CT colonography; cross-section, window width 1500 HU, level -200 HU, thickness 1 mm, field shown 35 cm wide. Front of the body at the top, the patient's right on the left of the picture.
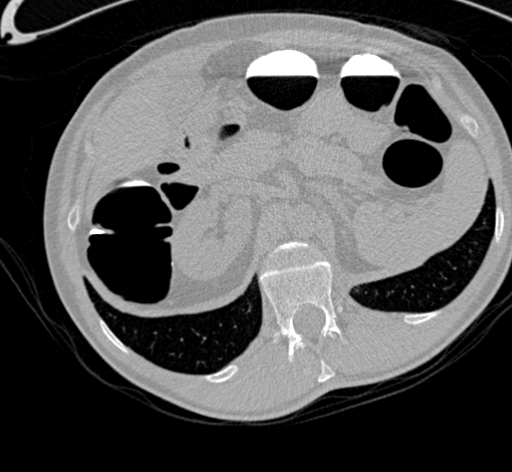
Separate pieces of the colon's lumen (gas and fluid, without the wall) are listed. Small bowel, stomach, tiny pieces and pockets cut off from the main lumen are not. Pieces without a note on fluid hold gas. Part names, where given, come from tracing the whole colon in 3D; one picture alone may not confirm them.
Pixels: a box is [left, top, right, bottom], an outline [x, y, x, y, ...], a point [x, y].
Patient prone (face down): fluid settles along the anterior wall.
Height: about 11 cm above the iliac crests. Colon lumen: 5 pieces.
1. Right colic (hepatic) flexure running into the ascending colon, on the patient's right: [88, 181, 171, 302]; 4.8 cm wide; under 5% fluid, tagged bright, near 710 HU, up to 5 mm deep, fluid at [122, 181, 149, 187].
2. Transverse colon, near the midline: [247, 50, 318, 109]; 4.0 cm wide; 50% of it is fluid, tagged bright, near 880 HU, up to 21 mm deep, fluid at [247, 50, 318, 79].
3. Transverse colon, on the patient's left: [341, 54, 398, 110]; 3.6 cm wide; about 40% fluid, tagged (930 HU), up to 17 mm deep, fluid at [341, 54, 398, 78].
4. Descending colon near the splenic flexure, on the patient's left: [383, 140, 441, 186]; 3.2 cm wide.
5. Transverse colon, on the patient's left: outline [409, 85, 421, 86, 445, 116, 450, 125, 450, 134, 445, 140, 431, 140, 412, 132, 406, 124, 400, 125, 395, 121, 398, 101]; 2.5 cm wide.
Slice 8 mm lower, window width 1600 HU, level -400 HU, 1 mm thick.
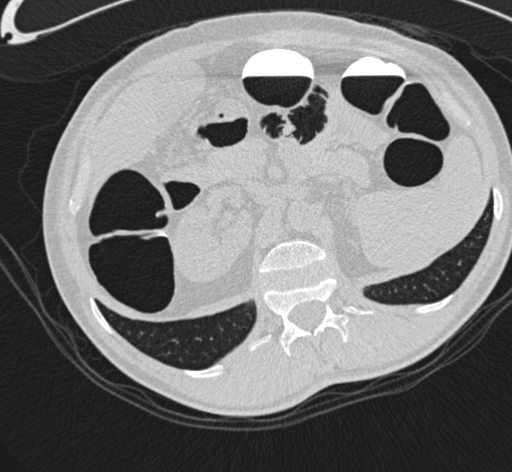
6 separate pieces of colon lumen.
1. Right colic (hepatic) flexure running into the ascending colon, on the patient's right: [89, 236, 173, 312]; 4.6 cm wide.
2. Right colic (hepatic) flexure, on the patient's right: [90, 170, 166, 235]; 3.8 cm wide.
3. Transverse colon, near the midline: [243, 49, 312, 106]; 3.8 cm wide; 50% of it is fluid, tagged bright, near 900 HU, up to 21 mm deep, fluid at [243, 49, 312, 78].
4. Transverse colon, on the patient's left: [341, 57, 403, 113]; 3.3 cm wide; 35% of it is fluid, tagged bright, near 880 HU, up to 15 mm deep, fluid at [343, 57, 403, 78].
5. Descending colon near the splenic flexure, on the patient's left: [384, 139, 441, 185]; 3.2 cm wide.
6. Transverse colon, on the patient's left: outline [412, 84, 420, 84, 425, 88, 446, 121, 448, 132, 442, 139, 433, 139, 413, 131, 401, 131, 395, 122, 393, 126, 389, 125, 387, 121, 389, 113, 405, 87]; 2.8 cm wide.
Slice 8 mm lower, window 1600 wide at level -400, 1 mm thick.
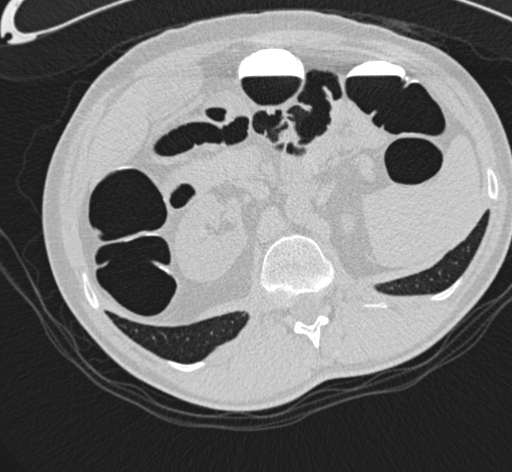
5 separate pieces of colon lumen.
1. Right colic (hepatic) flexure, on the patient's right: [89, 169, 166, 240]; 4.3 cm wide.
2. Right colic (hepatic) flexure running into the ascending colon, on the patient's right: [96, 237, 175, 315]; 3.5 cm wide; gas-filled; some tagged residue lies along the wall.
3. Transverse colon, near the midline: [240, 49, 302, 104]; 3.8 cm wide; 55% of it is fluid, contrast-tagged, about 930 HU, up to 21 mm deep, fluid at [240, 49, 302, 79].
4. Transverse colon, on the patient's left: outline [369, 61, 386, 61, 401, 67, 406, 77, 400, 78, 402, 88, 410, 84, 409, 80, 414, 80, 424, 89, 442, 114, 443, 129, 437, 134, 393, 133, 385, 129, 383, 123, 375, 124, 373, 117, 378, 111, 362, 110, 349, 97, 346, 88, 348, 74]; 3.4 cm wide; 15% of it is fluid, tagged (880 HU), up to 12 mm deep, fluid at [348, 61, 406, 78].
5. Descending colon, on the patient's left: [385, 138, 441, 183]; 3.1 cm wide.